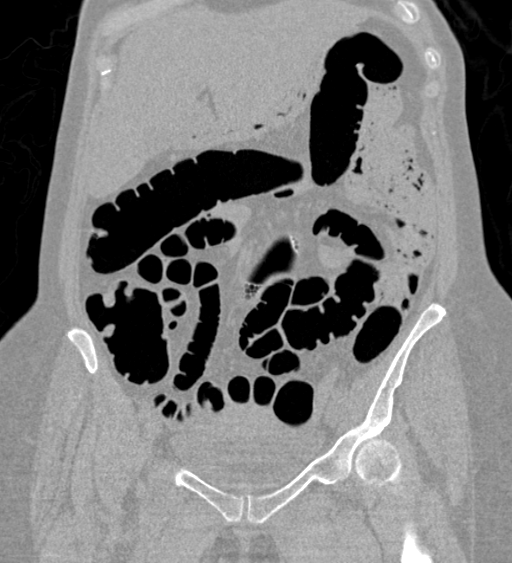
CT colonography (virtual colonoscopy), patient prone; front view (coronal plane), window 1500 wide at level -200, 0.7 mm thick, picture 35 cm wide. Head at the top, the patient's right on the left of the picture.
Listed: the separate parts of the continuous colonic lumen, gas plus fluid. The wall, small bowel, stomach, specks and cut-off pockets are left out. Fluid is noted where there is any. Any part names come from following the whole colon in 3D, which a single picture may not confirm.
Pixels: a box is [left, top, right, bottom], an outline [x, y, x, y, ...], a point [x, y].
The open lumen of the colon shows in 7 places.
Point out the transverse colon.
On the patient's right, outline [210, 150, 233, 155, 239, 150, 261, 151, 298, 163, 301, 173, 299, 178, 267, 191, 223, 201, 218, 198, 207, 210, 201, 208, 184, 223, 173, 226, 132, 262, 117, 270, 96, 271, 87, 252, 89, 242, 92, 237, 105, 238, 109, 234, 93, 224, 97, 209, 110, 203, 119, 212, 116, 200, 121, 193, 131, 189, 139, 198, 139, 186, 145, 183, 153, 190, 150, 181, 154, 176, 164, 170, 174, 175, 173, 168, 178, 163, 192, 160, 196, 164, 197, 156], 3.2 cm wide; on the patient's left, outline [360, 33, 381, 41, 398, 58, 401, 69, 392, 81, 378, 82, 365, 76, 363, 62, 354, 65, 366, 88, 364, 103, 355, 104, 362, 113, 355, 123, 359, 127, 352, 130, 357, 135, 354, 149, 342, 173, 334, 181, 320, 185, 312, 175, 311, 105, 321, 90, 331, 48, 338, 41], 3.1 cm wide.
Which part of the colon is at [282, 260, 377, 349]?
Sigmoid colon, 2.3 cm wide.
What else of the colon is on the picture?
Cecum, on the patient's right, outline [122, 282, 126, 283, 122, 290, 126, 302, 134, 298, 134, 290, 140, 289, 155, 293, 160, 306, 159, 335, 165, 341, 167, 367, 156, 381, 145, 379, 138, 383, 128, 379, 129, 372, 119, 372, 115, 355, 104, 338, 114, 334, 116, 324, 107, 323, 99, 330, 88, 314, 86, 302, 94, 295, 101, 296, 106, 309, 112, 308, 116, 303, 115, 292], 3.4 cm wide.
Sigmoid colon, near the midline, outline [283, 241, 288, 242, 291, 250, 290, 260, 286, 269, 273, 271, 265, 276, 261, 282, 254, 282, 252, 279, 255, 276, 258, 268, 265, 260, 267, 254, 279, 242], 1.5 cm wide.
Sigmoid colon, near the midline, [274, 381, 312, 424], 2.5 cm wide.
Junction of the sigmoid and descending colon, on the patient's left, outline [382, 306, 393, 308, 398, 312, 400, 323, 397, 331, 386, 347, 371, 359, 358, 360, 354, 354, 357, 336, 369, 316], 2.1 cm wide.